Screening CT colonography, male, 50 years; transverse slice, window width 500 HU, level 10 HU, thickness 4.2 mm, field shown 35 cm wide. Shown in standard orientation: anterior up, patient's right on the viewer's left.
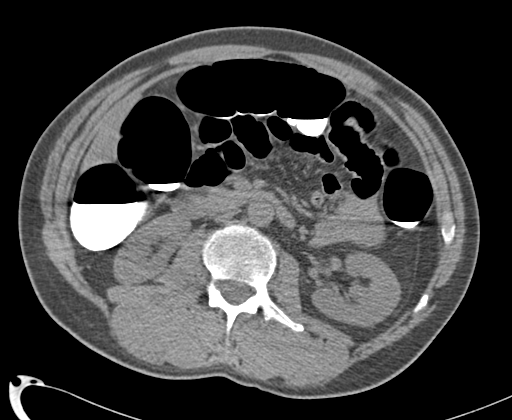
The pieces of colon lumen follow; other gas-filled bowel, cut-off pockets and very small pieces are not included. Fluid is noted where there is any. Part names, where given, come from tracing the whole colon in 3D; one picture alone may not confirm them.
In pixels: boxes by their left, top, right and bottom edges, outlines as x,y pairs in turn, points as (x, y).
Position: supine, as the fluid layers on the back side.
Height: about 5 cm above the iliac crests. 4 separate pieces of colon lumen.
Ascending colon near the right colic (hepatic) flexure, on the patient's right, at (l=74, t=165, r=140, b=250): 4.4 cm wide, fluid fills about 60%, contrast-tagged, about 900 HU, up to 35 mm deep, fluid at (l=74, t=200, r=140, b=250). Transverse colon near the right colic (hepatic) flexure, on the patient's right, at (l=119, t=98, r=189, b=190): 4.4 cm wide, about 5% fluid, tagged bright, near 2450 HU, up to 6 mm deep, fluid at (l=150, t=182, r=177, b=190). Transverse colon, across the midline, at outline (250,60,310,69,341,85,343,96,327,112,318,134,305,134,275,107,266,112,240,111,236,107,231,114,217,115,195,109,181,98,179,84,187,73,202,67,212,69,216,63): 3.8 cm wide, about 5% fluid, tagged bright, near 1060 HU, up to 14 mm deep, fluid at (l=287, t=116, r=326, b=135). Descending colon, on the patient's left, at (l=384, t=170, r=431, b=220): 3.1 cm wide, gas, with bright residue at its wall.
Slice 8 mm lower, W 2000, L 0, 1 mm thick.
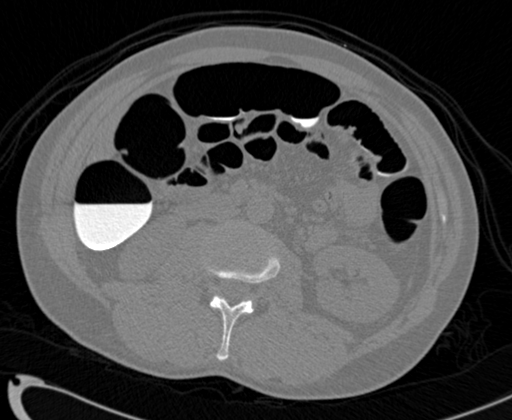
Colon lumen: 4 pieces.
Ascending colon near the right colic (hepatic) flexure, on the patient's right, at (l=75, t=161, r=151, b=250): 5.0 cm wide, 55% of it is fluid, contrast-tagged, about 910 HU, up to 35 mm deep, fluid at (l=75, t=200, r=151, b=250). Transverse colon near the right colic (hepatic) flexure, on the patient's right, at (l=115, t=94, r=184, b=177): 4.1 cm wide. Transverse colon, across the midline, at (l=174, t=63, r=339, b=127): 3.5 cm wide, under 5% fluid, tagged (1070 HU), up to 9 mm deep, fluid at (l=291, t=115, r=317, b=127). Descending colon, on the patient's left, at (l=381, t=177, r=425, b=241): 2.7 cm wide.
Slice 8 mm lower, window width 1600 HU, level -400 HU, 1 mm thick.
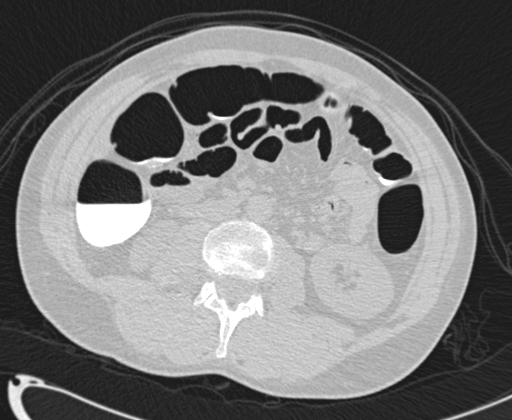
The open lumen of the colon shows in 4 places.
Ascending colon, on the patient's right, at (l=77, t=162, r=149, b=246): 4.5 cm wide, fluid fills about 55%, tagged bright, near 920 HU, up to 32 mm deep, fluid at (l=77, t=201, r=149, b=246). Transverse colon, on the patient's right, at (l=111, t=93, r=182, b=164): 4.2 cm wide, about 5% fluid, tagged (300 HU), up to 6 mm deep, fluid at (l=136, t=156, r=172, b=164). Transverse colon, across the midline, at outline (218,66,256,69,270,80,273,74,292,73,310,79,322,90,314,99,304,102,261,98,244,103,230,115,217,115,209,110,208,121,193,124,176,107,170,88,175,88,177,79,186,73): 3.3 cm wide, gas, with bright residue at its wall. Descending colon, on the patient's left, at (l=378, t=185, r=422, b=252): 3.0 cm wide.